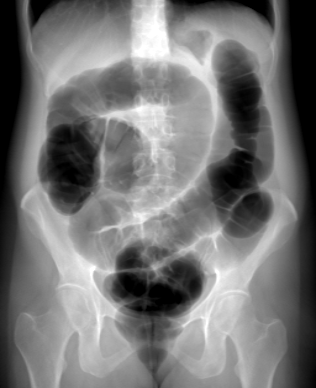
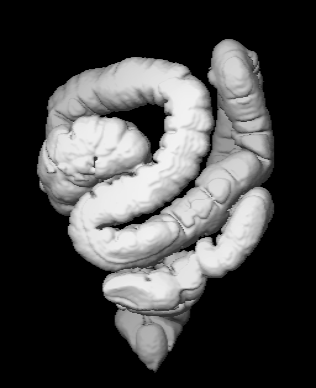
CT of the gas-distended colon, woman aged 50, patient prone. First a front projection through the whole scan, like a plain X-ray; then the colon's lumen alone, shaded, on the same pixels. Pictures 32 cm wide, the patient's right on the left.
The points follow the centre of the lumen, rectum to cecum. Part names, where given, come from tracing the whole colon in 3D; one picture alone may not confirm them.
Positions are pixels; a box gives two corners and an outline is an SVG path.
Rectum: (x=156, y=362) to (x=160, y=331) to (x=171, y=307) to (x=164, y=292).
Upper rectum or lowest sigmoid colon: (x=164, y=292) to (x=136, y=279) to (x=139, y=246).
Sigmoid colon: (x=139, y=246) to (x=169, y=263) to (x=196, y=286) to (x=164, y=290) to (x=131, y=271) to (x=146, y=254) to (x=181, y=268) to (x=183, y=299) to (x=146, y=301) to (x=118, y=286) to (x=135, y=291) to (x=171, y=289) to (x=197, y=263) to (x=230, y=252) to (x=250, y=220) to (x=260, y=203).
Sigmoid-descending junction: (x=260, y=203) to (x=243, y=220) to (x=233, y=194) to (x=227, y=180).
Descending colon: (x=227, y=180) to (x=232, y=144) to (x=239, y=106) to (x=237, y=72).
Left colic (splenic) flexure: (x=237, y=72) to (x=227, y=59) to (x=234, y=84).
Transverse colon: (x=234, y=84) to (x=245, y=116) to (x=259, y=150) to (x=243, y=171) to (x=216, y=192) to (x=187, y=220) to (x=157, y=239) to (x=120, y=253) to (x=87, y=235) to (x=107, y=207) to (x=144, y=193) to (x=175, y=170) to (x=192, y=134) to (x=188, y=96) to (x=156, y=82) to (x=122, y=88) to (x=110, y=89).
Hepatic flexure: (x=110, y=89) to (x=76, y=103) to (x=65, y=116).
Ascending colon: (x=65, y=116) to (x=73, y=152) to (x=71, y=186) to (x=62, y=179) to (x=73, y=160).
Upper cecum or lowest ascending colon: (x=73, y=160) to (x=101, y=136).
Cecum: (x=101, y=136) to (x=124, y=157) to (x=126, y=167).
Centerline length 198 cm. Lumen volume: 2,270 mL gas, 220 mL fluid. The largest share of the fluid, 120 mL, is in the transverse colon. The lumen is widest in the ascending colon (4.5 cm). Above the iliac crests, the splenic flexure rises 13 cm and the hepatic flexure 8 cm. The transverse colon dips 7 cm below the iliac crests.